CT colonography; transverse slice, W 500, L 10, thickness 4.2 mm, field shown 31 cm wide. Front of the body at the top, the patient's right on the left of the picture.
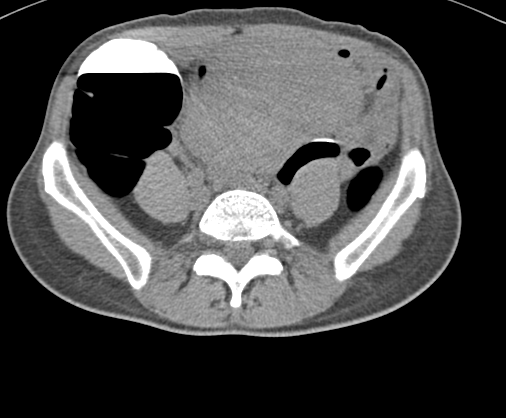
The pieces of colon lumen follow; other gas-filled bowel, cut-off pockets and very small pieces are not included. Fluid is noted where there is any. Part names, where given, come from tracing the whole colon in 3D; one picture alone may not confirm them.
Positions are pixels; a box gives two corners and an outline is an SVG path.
Patient prone (lying on the front): fluid settles along the anterior wall.
Height: about 2 cm below the iliac crests. 3 separate pieces of colon lumen.
| Part | Side | Place | Width | Content |
| --- | --- | --- | --- | --- |
| colon | on the patient's right | x1=72 y1=40 x2=181 y2=192 | 5.1 cm | 20% of it is fluid, tagged bright, near 1070 HU, up to 23 mm deep, fluid at x1=80 y1=40 x2=177 y2=77 |
| colon | on the patient's left | outline M314 143L332 144L335 146L336 152L333 155H321L310 158L296 168L287 182L283 181L279 175L288 161L300 149Z | 0.9 cm | gas-filled; some tagged residue lies along the wall |
| colon | on the patient's left | outline M370 171L376 175V179L367 197L361 203L355 205L351 200L352 186L365 172Z | 1.1 cm | gas |